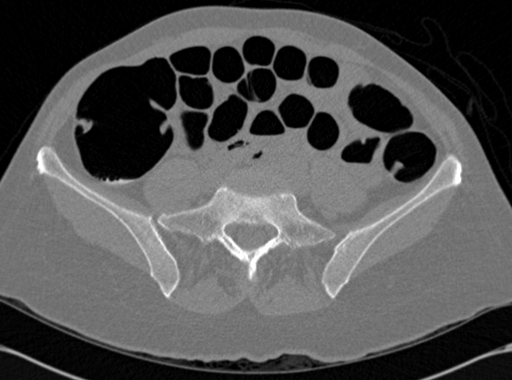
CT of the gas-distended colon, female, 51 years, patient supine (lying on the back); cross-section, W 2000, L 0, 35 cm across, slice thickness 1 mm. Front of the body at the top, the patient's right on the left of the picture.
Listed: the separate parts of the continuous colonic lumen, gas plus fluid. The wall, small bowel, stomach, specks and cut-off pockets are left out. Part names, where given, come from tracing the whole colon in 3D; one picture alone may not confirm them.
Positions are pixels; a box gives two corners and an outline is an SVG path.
Height: about 3 cm below the top of the iliac crests. The open lumen of the colon shows in 3 places.
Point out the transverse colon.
On the patient's left, x1=349 y1=85 x2=411 y2=131, 2.7 cm wide, gas-filled, no fluid.
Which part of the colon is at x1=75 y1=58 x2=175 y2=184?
Cecum near the ascending colon, 4.9 cm wide, under 5% fluid, tagged (290 HU), up to 5 mm deep, fluid at x1=105 y1=177 x2=133 y2=184.
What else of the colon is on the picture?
Junction of the sigmoid and descending colon, on the patient's left, x1=384 y1=132 x2=435 y2=181, 2.4 cm wide, filled with gas.
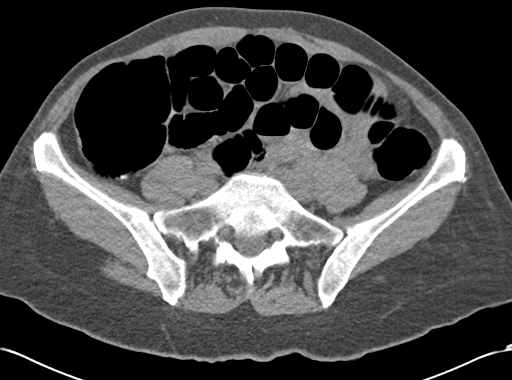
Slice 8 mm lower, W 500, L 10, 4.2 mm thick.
Colon lumen: 6 pieces.
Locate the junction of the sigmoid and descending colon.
On the patient's left, x1=370 y1=122 x2=390 y2=140, 0.9 cm wide, gas only; on the patient's left, x1=376 y1=129 x2=426 y2=178, 2.5 cm wide, filled with gas.
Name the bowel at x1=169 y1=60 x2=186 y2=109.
Cecum, 1.0 cm wide, gas only.
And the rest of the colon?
Cecum near the ascending colon, on the patient's right, x1=76 y1=57 x2=168 y2=175, 5.5 cm wide, gas-filled, no fluid.
Sigmoid colon, near the midline, outline M238 137H240L244 142L249 154L247 156L246 163L242 167H237L227 172L225 166L216 158L215 151L225 142L230 140L235 141Z, 1.9 cm wide, no fluid.
Sigmoid colon, near the midline, x1=246 y1=133 x2=259 y2=149, 0.6 cm wide, no fluid.
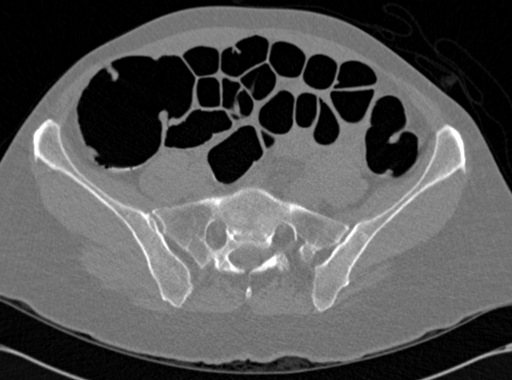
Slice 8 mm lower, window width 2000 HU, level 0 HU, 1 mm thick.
The open lumen of the colon shows in 3 places.
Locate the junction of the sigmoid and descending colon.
On the patient's left, x1=366 y1=96 x2=416 y2=175, 2.2 cm wide, gas-filled, no fluid.
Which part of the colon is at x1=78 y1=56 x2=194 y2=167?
Cecum near the ascending colon, 5.2 cm wide, gas-filled; some tagged residue lies along the wall.
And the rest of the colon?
Sigmoid colon, near the midline, outline M245 126L253 128L261 154L234 180L229 182L219 180L208 160L209 152Z, 2.6 cm wide, no fluid.